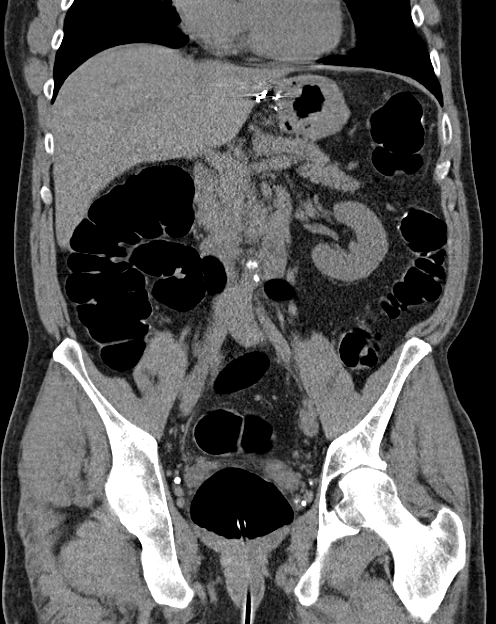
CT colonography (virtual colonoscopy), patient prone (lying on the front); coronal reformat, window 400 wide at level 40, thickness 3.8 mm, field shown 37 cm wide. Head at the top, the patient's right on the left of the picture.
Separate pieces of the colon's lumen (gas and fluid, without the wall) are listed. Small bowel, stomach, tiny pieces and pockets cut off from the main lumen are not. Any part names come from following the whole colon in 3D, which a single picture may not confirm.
In pixels: boxes by their left, top, right and bottom edges, outlines as x,y pairs in turn, points as (x, y).
The open lumen of the colon shows in 12 places.
Ascending colon, on the patient's right, at (l=67, t=254, r=149, b=339): 3.2 cm wide, no fluid. Hepatic flexure running into the ascending colon, on the patient's right, at outline (168,166,177,167,191,181,192,220,184,234,173,236,168,232,176,218,173,216,165,223,161,218,155,221,159,230,155,236,144,236,132,229,135,238,117,241,115,253,73,248,72,238,84,221,101,228,89,216,92,205,117,187,124,187,130,177,153,167,163,174): 3.6 cm wide, gas-filled, no fluid. Ascending colon, on the patient's right, at (l=103, t=341, r=142, b=368): 1.8 cm wide, gas only. Rectum, across the midline, at (l=192, t=469, r=291, b=537): 3.3 cm wide, gas only. Upper rectum or lowest sigmoid colon, near the midline, at (l=196, t=413, r=239, b=452): 2.7 cm wide, filled with gas. Upper rectum or lowest sigmoid colon, near the midline, at (l=244, t=417, r=269, b=449): 1.8 cm wide, gas only. Junction of the sigmoid and descending colon, on the patient's left, at (l=341, t=335, r=361, b=364): 1.3 cm wide, no fluid. Junction of the sigmoid and descending colon, on the patient's left, at (l=364, t=350, r=375, b=364): 0.7 cm wide, gas-filled, no fluid. Splenic flexure running into the transverse colon, on the patient's left, at (l=372, t=94, r=422, b=174): 3.0 cm wide, gas-filled, no fluid. Descending colon, on the patient's left, at outline (411,269,422,275,430,277,438,284,439,291,437,297,432,300,428,300,423,294,420,294,417,301,405,303,397,296,394,291,395,286,398,284,404,285,406,283,406,276): 1.6 cm wide, gas-filled, no fluid. Descending colon, on the patient's left, at (l=401, t=213, r=444, b=250): 2.1 cm wide, gas-filled, no fluid. Descending colon, on the patient's left, at (l=417, t=259, r=441, b=274): 0.7 cm wide, gas-filled, no fluid.